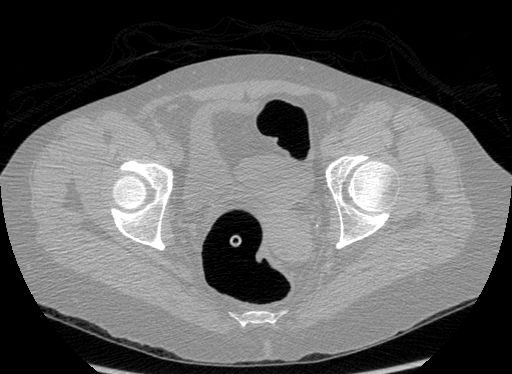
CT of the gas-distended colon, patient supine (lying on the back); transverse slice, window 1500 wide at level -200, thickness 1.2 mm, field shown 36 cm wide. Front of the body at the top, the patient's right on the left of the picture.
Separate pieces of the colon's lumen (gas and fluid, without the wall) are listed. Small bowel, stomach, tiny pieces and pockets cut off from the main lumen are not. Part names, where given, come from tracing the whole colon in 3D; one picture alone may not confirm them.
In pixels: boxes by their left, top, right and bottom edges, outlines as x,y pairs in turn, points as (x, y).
Level: about 13 cm below the iliac crests. Colon lumen: 2 pieces.
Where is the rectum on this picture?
Near the midline, outline (233,211,248,213,258,223,261,235,254,260,261,264,264,259,266,266,288,283,288,290,280,299,262,303,242,300,219,291,207,281,202,253,204,242,216,221), 3.6 cm wide, gas only.
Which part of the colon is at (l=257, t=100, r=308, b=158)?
Sigmoid colon, 2.5 cm wide, gas-filled, no fluid.